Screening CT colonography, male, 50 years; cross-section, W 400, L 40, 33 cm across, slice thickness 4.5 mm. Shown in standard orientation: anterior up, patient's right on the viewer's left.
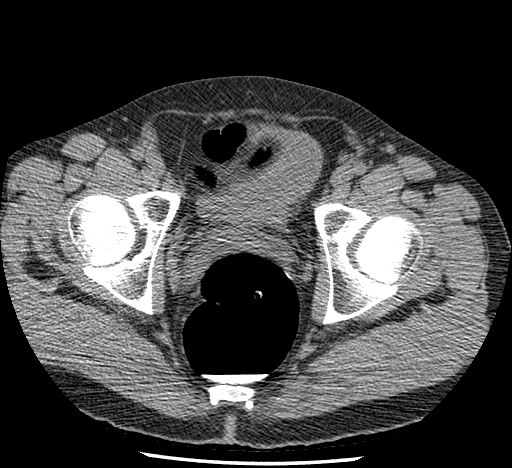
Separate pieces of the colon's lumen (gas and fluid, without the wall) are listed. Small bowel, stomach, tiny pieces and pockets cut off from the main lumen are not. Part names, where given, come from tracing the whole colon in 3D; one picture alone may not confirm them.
In pixels: boxes by their left, top, right and bottom edges, outlines as x,y pairs in turn, points as (x, y).
The fluid lies against the posterior wall of the bowel, so the patient is supine (face up).
The slice lies about 13 cm below the iliac crests. Colon lumen: one piece.
1. Rectum, near the midline: (l=184, t=255, r=297, b=382); 5.2 cm wide; about 5% fluid, tagged (1000 HU), up to 7 mm deep, fluid at (l=203, t=372, r=267, b=382).